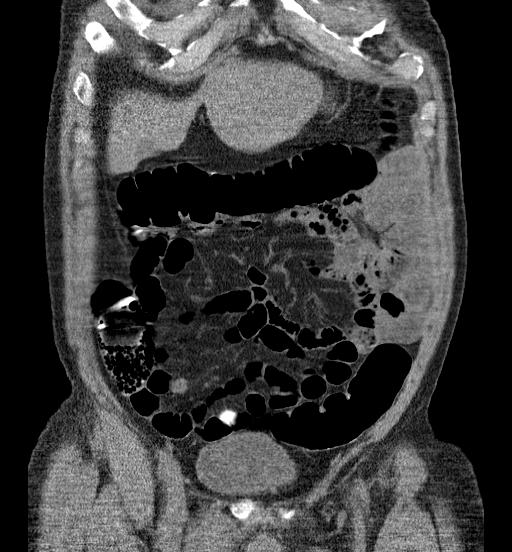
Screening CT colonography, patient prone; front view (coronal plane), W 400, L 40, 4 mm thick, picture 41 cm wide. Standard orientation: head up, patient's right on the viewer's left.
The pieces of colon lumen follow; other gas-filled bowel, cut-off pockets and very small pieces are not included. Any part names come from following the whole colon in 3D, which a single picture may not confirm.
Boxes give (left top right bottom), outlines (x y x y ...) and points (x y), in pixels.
3 separate pieces of colon lumen.
1. Cecum, on the patient's right: outline (108 281 127 291 125 294 132 297 130 301 136 304 134 309 147 327 144 335 150 347 147 373 141 387 129 392 122 391 109 372 100 347 100 329 89 310 92 306 90 298); 3.7 cm wide; part gas, part fluid.
2. Transverse colon, across the midline: outline (328 146 345 148 351 158 354 150 367 155 373 166 372 175 322 200 268 210 215 209 207 221 194 219 189 210 184 214 178 208 175 223 155 224 151 215 144 224 130 223 120 202 119 191 126 179 130 178 139 192 136 178 144 173 153 176 154 170 171 168 178 175 179 166 190 166 205 173 209 180 213 175 228 176 234 184 237 175 250 175 255 181 257 174 264 179 266 171 276 167 287 166 293 172 296 159 305 166 306 152); 3.9 cm wide; filled with gas.
3. Sigmoid colon, on the patient's left: outline (382 345 400 348 409 359 408 369 389 405 354 437 314 447 290 441 274 431 276 418 283 416 288 423 294 411 304 404 316 405 317 413 322 415 328 411 328 397 342 394 348 403 353 396 349 390 352 381); 3.4 cm wide; filled with gas.